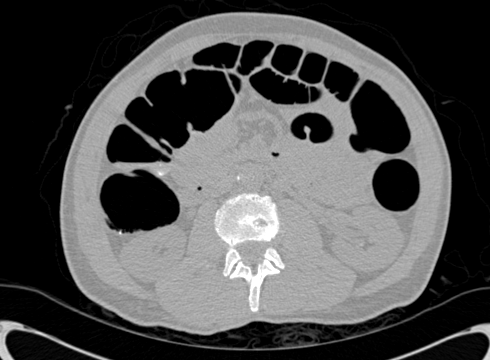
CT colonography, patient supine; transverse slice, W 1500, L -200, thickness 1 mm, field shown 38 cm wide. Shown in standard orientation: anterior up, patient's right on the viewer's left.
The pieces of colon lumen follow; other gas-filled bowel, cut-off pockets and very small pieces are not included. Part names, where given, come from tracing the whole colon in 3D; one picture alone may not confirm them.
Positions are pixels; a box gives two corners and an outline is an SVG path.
The slice lies about 6 cm above the top of the iliac crests. Colon lumen: 6 pieces.
1. Ascending colon, on the patient's right: x1=100 y1=170 x2=178 y2=232; 4.2 cm wide; no fluid.
2. Transverse colon, on the patient's right: outline M119 125H125L130 128L150 147L169 160L166 161L160 158L153 161H111L107 154V146L114 129Z; 2.5 cm wide; filled with gas.
3. Transverse colon, on the patient's right: outline M192 69L222 72L233 101L204 130L195 129L187 121L188 137L178 147L160 137L159 142L170 153L128 119L125 112L139 97L153 106L146 90L156 77L177 71L180 84L184 85L186 72Z; 3.8 cm wide; no fluid.
4. Transverse colon, near the midline: x1=229 y1=74 x2=239 y2=91; 0.6 cm wide; gas-filled, no fluid.
5. Transverse colon, on the patient's left: x1=350 y1=81 x2=409 y2=152; 3.7 cm wide; gas-filled, no fluid.
6. Descending colon, on the patient's left: x1=373 y1=160 x2=418 y2=210; 3.5 cm wide; gas only.